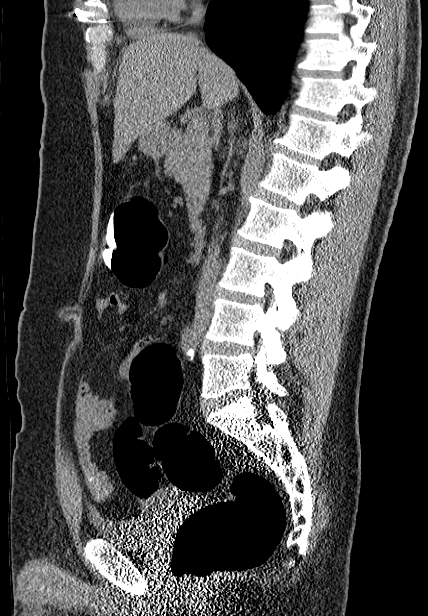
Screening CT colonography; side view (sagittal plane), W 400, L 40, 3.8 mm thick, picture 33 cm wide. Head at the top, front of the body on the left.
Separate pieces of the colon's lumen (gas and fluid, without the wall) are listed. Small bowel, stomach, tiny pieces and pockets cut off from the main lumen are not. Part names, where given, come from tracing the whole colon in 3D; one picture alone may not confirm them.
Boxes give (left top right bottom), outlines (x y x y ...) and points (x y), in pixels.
Position: prone (lying on the front), as the fluid layers on the anterior side.
The plane lies 2 cm right of the midline. Colon lumen: 5 pieces.
1. Colon: (104 199 166 286); 4.1 cm wide; fluid fills about 10%, contrast-tagged, about 1420 HU, fluid at (104 217 119 267).
2. Colon: outline (129 424 134 424 139 432 134 439 142 442 149 449 152 458 146 464 147 469 155 468 159 475 155 485 144 495 133 491 124 482 116 463 116 436); 2.5 cm wide; gas-filled, no fluid.
3. Colon: (130 346 181 423); 3.6 cm wide; gas only.
4. Colon: (154 424 220 490); 3.6 cm wide; gas-filled, no fluid.
5. Colon: outline (243 474 265 482 280 501 284 514 282 532 267 557 240 569 214 566 203 574 192 573 193 568 174 573 176 538 183 523 195 512 214 504 235 503 238 495 232 487); 5.0 cm wide; gas, with bright residue at its wall.